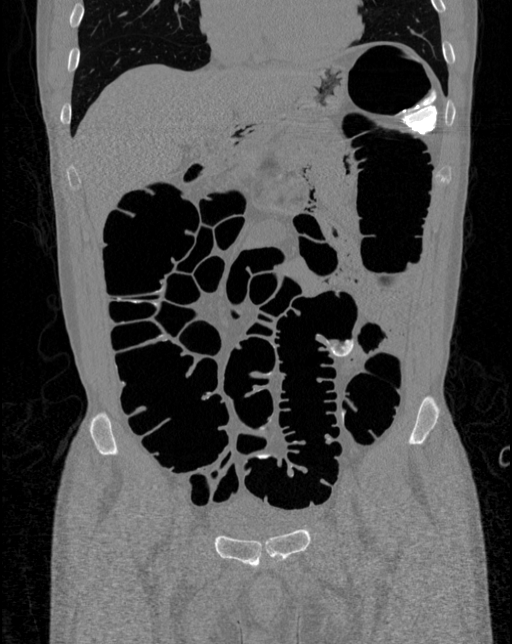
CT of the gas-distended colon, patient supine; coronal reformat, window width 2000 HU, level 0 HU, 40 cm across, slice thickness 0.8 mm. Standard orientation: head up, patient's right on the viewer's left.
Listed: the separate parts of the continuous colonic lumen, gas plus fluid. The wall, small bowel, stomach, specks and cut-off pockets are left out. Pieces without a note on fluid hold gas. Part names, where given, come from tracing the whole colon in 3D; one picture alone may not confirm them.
Positions are pixels; a box gives two corners and an outline is an SVG path.
The open lumen of the colon shows in 10 places.
1. Ascending colon, on the patient's right: x1=103 y1=183 x2=198 y2=294; 5.0 cm wide.
2. Ascending colon, on the patient's right: x1=110 y1=302 x2=155 y2=322; 1.4 cm wide; gas, with bright residue at its wall.
3. Ascending colon, on the patient's right: outline M141 321H149L159 330L160 333L136 344L115 349L113 347L111 337L113 329L118 326L140 323Z; 1.7 cm wide.
4. Cecum near the ascending colon, on the patient's right: x1=115 y1=341 x2=228 y2=472; 4.7 cm wide.
5. Sigmoid colon, near the midline: x1=224 y1=337 x2=274 y2=427; 2.5 cm wide; gas, with bright residue at its wall.
6. Sigmoid colon, on the patient's left: outline M330 291L338 298L349 295L356 308L349 351L337 354L332 347L340 339L314 335L324 346L316 349L332 359L319 366L335 371L332 378L315 380L332 382L325 392L336 395L322 400L335 403V410L324 414L333 415L330 426L338 434L326 432L323 438L340 446L332 457L336 479L321 478L330 487L321 503L284 508L246 486L252 468L245 467L258 455H269L278 468L284 460L290 478L293 468L308 472L288 457L300 452L289 445L306 440H286L296 431L283 432L290 426L279 422L280 413L291 409L279 404L289 398L281 397L287 374L280 371L275 339L281 317L289 310L301 314L294 300Z; 3.2 cm wide; a little fluid, contrast-tagged, about 520 HU, fluid at x1=332 y1=339 x2=353 y2=353 and x1=257 y1=456 x2=271 y2=459.
7. Descending colon near the splenic flexure, on the patient's left: x1=343 y1=114 x2=374 y2=136; 1.5 cm wide.
8. Junction of the sigmoid and descending colon, on the patient's left: x1=343 y1=353 x2=400 y2=443; 3.2 cm wide.
9. Splenic flexure, on the patient's left: outline M383 45L399 49L401 57L422 67L430 86L423 96L404 109L411 110L434 95L431 101L437 115L432 129L424 133L412 130L402 120L404 109L394 114L376 113L359 107L352 99L348 89L349 72L365 52Z; 4.9 cm wide; fluid fills about 15%, tagged bright, near 1270 HU, fluid at x1=402 y1=98 x2=437 y2=133.
10. Descending colon, on the patient's left: x1=352 y1=129 x2=432 y2=272; 5.5 cm wide.